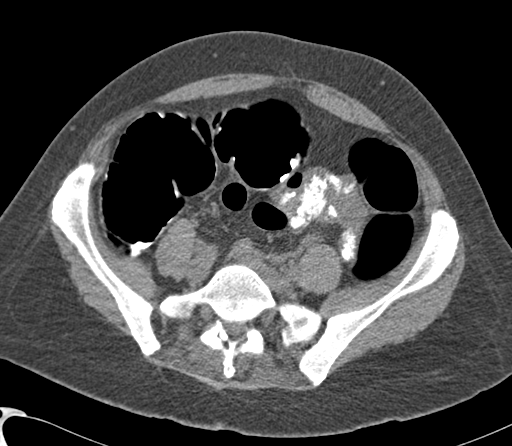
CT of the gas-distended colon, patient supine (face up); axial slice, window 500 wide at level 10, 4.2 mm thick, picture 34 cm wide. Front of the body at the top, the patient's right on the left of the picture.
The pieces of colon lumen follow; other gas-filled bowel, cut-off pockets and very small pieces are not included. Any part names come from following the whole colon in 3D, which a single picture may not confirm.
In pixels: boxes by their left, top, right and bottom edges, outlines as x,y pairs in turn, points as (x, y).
The slice lies about 3 cm below the top of the iliac crests. The open lumen of the colon shows in 4 places.
1. Loop of colon, on the patient's right: outline (151,114,161,120,175,116,187,122,198,144,211,155,214,170,204,187,189,194,170,175,173,197,179,206,150,240,132,241,109,227,103,194,110,181,111,165,121,164,115,156,122,137,128,138,128,129); 4.6 cm wide; gas-filled; some tagged residue lies along the wall.
2. Loop of colon, near the midline: (l=216, t=104, r=303, b=186); 4.4 cm wide; under 5% fluid, contrast-tagged, about 840 HU, up to 8 mm deep, fluid at (l=290, t=155, r=299, b=166).
3. Loop of colon, on the patient's left: (l=351, t=141, r=416, b=208); 3.1 cm wide; gas only.
4. Loop of colon, on the patient's left: (l=358, t=216, r=410, b=275); 2.9 cm wide; gas-filled, no fluid.
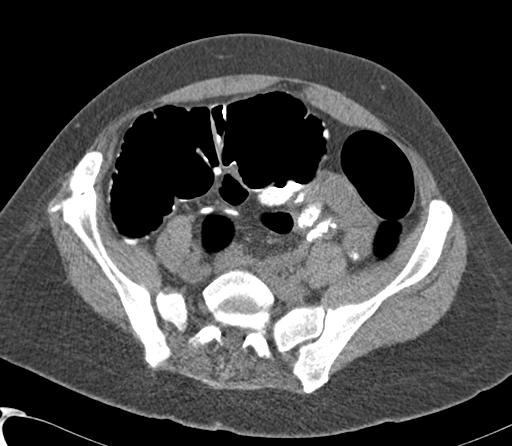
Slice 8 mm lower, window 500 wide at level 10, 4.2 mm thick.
6 separate pieces of colon lumen.
1. Loop of colon, on the patient's right: (l=112, t=107, r=217, b=235); 4.8 cm wide; gas, with bright residue at its wall.
2. Loop of colon, on the patient's right: (l=205, t=219, r=230, b=247); 1.7 cm wide; no fluid.
3. Loop of colon, near the midline: (l=213, t=106, r=223, b=133); 0.5 cm wide; gas, with bright residue at its wall.
4. Loop of colon, near the midline: (l=223, t=93, r=322, b=203); 5.2 cm wide; fluid fills about 5%, contrast-tagged, about 960 HU, fluid at (l=273, t=179, r=302, b=200) and (l=257, t=185, r=270, b=203).
5. Loop of colon, on the patient's left: (l=342, t=132, r=412, b=218); 3.8 cm wide; filled with gas.
6. Loop of colon, on the patient's left: (l=377, t=224, r=397, b=251); 1.0 cm wide; gas-filled, no fluid.
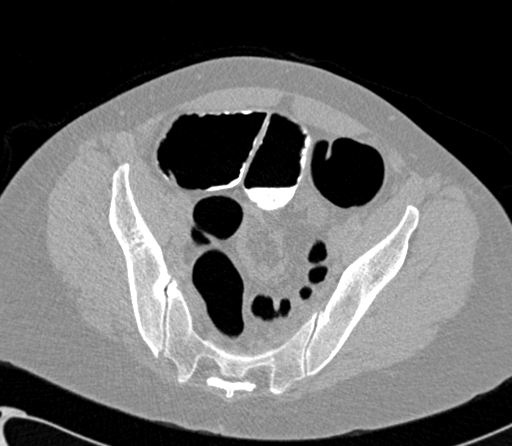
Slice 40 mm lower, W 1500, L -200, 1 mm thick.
The open lumen of the colon shows in 10 places.
1. Loop of colon, on the patient's right: (l=158, t=112, r=265, b=190); 4.8 cm wide; under 5% fluid, contrast-tagged, about 1050 HU, fluid at (l=208, t=176, r=241, b=190).
2. Loop of colon, on the patient's right: (l=192, t=228, r=208, b=243); 0.6 cm wide; gas-filled, no fluid.
3. Loop of colon, near the midline: (l=193, t=196, r=242, b=238); 2.6 cm wide; no fluid.
4. Loop of colon, near the midline: (l=193, t=251, r=242, b=335); 2.8 cm wide; no fluid.
5. Loop of colon, near the midline: (l=245, t=114, r=304, b=209); 3.3 cm wide; 25% of it is fluid, tagged (960 HU), up to 17 mm deep, fluid at (l=245, t=184, r=297, b=209).
6. Loop of colon, near the midline: (l=252, t=296, r=277, b=319); 1.2 cm wide; gas-filled, no fluid.
7. Loop of colon, near the midline: (l=279, t=300, r=289, b=315); 0.6 cm wide; gas-filled, no fluid.
8. Loop of colon, on the patient's left: (l=309, t=242, r=325, b=262); 1.0 cm wide; gas-filled, no fluid.
9. Loop of colon, on the patient's left: (l=309, t=267, r=326, b=282); 0.9 cm wide; no fluid.
10. Loop of colon, on the patient's left: (l=311, t=138, r=383, b=207); 3.9 cm wide; gas only.